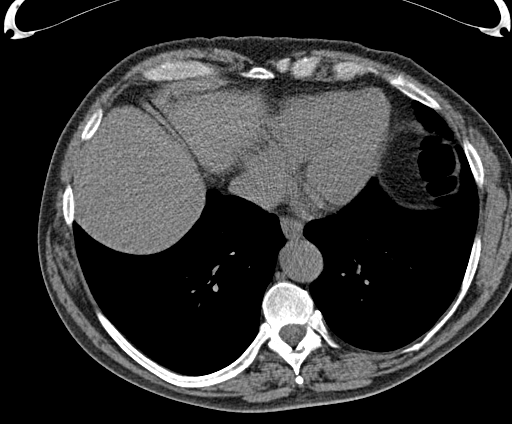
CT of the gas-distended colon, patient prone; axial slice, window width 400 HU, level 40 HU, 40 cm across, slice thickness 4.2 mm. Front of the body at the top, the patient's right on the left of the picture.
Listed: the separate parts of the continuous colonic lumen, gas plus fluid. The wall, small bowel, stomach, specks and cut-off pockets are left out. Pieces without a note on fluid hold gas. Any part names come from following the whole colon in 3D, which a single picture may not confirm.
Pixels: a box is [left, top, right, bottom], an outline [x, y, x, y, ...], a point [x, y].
Height: about 23 cm above the top of the iliac crests. Colon lumen: 2 pieces.
| Part | Side | Place | Width |
| --- | --- | --- | --- |
| left colic (splenic) flexure | on the patient's left | [420, 145, 452, 179] | 2.4 cm |
| left colic (splenic) flexure | on the patient's left | [428, 178, 453, 193] | 1.0 cm |